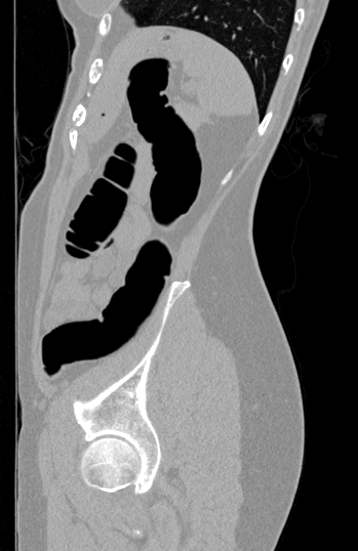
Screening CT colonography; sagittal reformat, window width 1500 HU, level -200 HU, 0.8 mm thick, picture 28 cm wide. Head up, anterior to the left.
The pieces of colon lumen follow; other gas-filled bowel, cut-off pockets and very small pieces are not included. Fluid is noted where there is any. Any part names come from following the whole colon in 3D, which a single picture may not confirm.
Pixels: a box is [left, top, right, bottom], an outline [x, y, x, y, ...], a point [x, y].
Patient prone (face down): fluid settles along the anterior wall.
The plane lies 8 cm left of the midline. The open lumen of the colon shows in 5 places.
Descending colon near the sigmoid colon at outline [152, 241, 159, 242, 168, 252, 169, 272, 163, 275, 161, 290, 134, 333, 104, 355, 63, 363, 51, 374, 46, 370, 37, 372, 33, 358, 43, 346, 44, 337, 70, 323, 102, 323, 103, 310, 126, 284, 128, 270, 142, 247]: 3.0 cm wide, under 5% fluid, not tagged, about 50 HU, up to 10 mm deep, fluid at [33, 348, 45, 372]. Transverse colon at [66, 245, 88, 257]: 0.6 cm wide. Transverse colon at outline [100, 178, 120, 189, 125, 194, 126, 201, 110, 233, 102, 241, 96, 240, 94, 243, 97, 247, 89, 250, 68, 240, 67, 232, 75, 233, 70, 223, 75, 219, 75, 213, 86, 196, 94, 195, 91, 189]: 3.1 cm wide. Transverse colon at outline [120, 143, 129, 145, 135, 154, 134, 161, 130, 163, 133, 171, 127, 186, 123, 186, 104, 175, 106, 164, 111, 157, 125, 162, 128, 161, 115, 153, 116, 147]: 1.7 cm wide. Descending colon running into the left colic (splenic) flexure at outline [154, 58, 167, 61, 166, 85, 158, 92, 167, 99, 163, 107, 170, 107, 191, 132, 200, 161, 193, 201, 168, 223, 159, 222, 152, 210, 151, 187, 158, 172, 153, 163, 153, 143, 139, 131, 127, 93, 132, 69, 139, 62]: 3.5 cm wide.